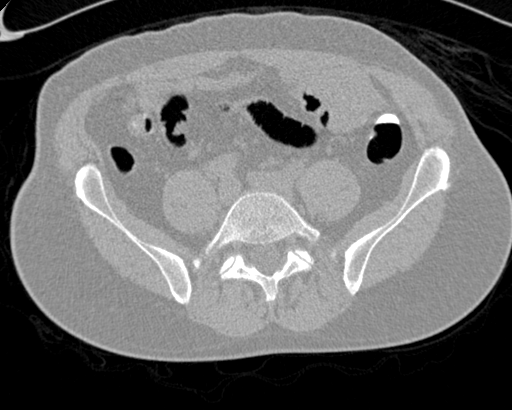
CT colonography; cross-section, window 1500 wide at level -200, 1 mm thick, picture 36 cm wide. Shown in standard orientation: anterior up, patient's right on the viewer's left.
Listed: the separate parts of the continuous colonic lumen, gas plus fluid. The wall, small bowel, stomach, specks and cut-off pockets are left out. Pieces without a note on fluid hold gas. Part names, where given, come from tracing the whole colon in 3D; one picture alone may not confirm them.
Positions are pixels; a box gives two corners and an outline is an SVG path.
Patient prone (face down): fluid settles along the front wall.
The slice lies about 3 cm below the iliac crests. Colon lumen: 2 pieces.
| Part | Side | Place | Width | Content |
| --- | --- | --- | --- | --- |
| cecum | on the patient's right | x1=112 y1=147 x2=133 y2=170 | 1.1 cm | gas |
| junction of the sigmoid and descending colon | on the patient's left | x1=368 y1=114 x2=400 y2=162 | 1.8 cm | 15% of it is fluid, tagged (1190 HU), up to 8 mm deep, fluid at x1=376 y1=114 x2=398 y2=124 |